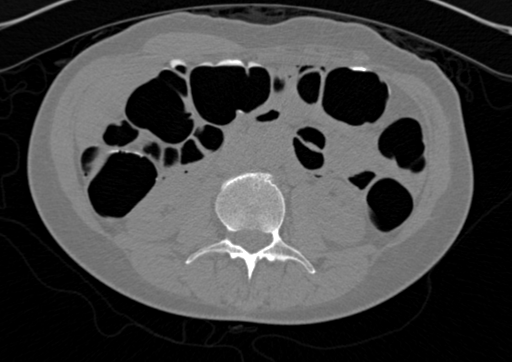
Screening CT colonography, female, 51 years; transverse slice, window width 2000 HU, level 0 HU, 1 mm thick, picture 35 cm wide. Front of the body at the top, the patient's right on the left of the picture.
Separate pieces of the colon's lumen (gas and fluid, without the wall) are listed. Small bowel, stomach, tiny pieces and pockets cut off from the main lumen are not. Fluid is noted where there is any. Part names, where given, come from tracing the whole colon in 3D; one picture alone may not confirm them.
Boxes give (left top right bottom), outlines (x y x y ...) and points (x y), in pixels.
Position: prone (face down), as the fluid layers on the anterior side.
Level: about 5 cm above the top of the iliac crests. The open lumen of the colon shows in 8 places.
Ascending colon, on the patient's right, at (82 148 94 165): 0.6 cm wide. Ascending colon near the right colic (hepatic) flexure, on the patient's right, at (88 149 156 216): 3.4 cm wide, gas-filled; some tagged residue lies along the wall. Transverse colon, on the patient's right, at (126 70 192 142): 3.3 cm wide. Transverse colon, near the midline, at (190 60 269 124): 3.6 cm wide, 10% of it is fluid, tagged bright, near 540 HU, up to 7 mm deep, fluid at (200 60 259 69). Transverse colon, on the patient's left, at (298 73 319 102): 1.4 cm wide. Transverse colon, on the patient's left, at (323 67 387 124): 3.8 cm wide, a little fluid, tagged bright, near 920 HU, up to 3 mm deep, fluid at (351 67 368 71). Descending colon, on the patient's left, at (367 179 412 230): 2.7 cm wide. Transverse colon near the left colic (splenic) flexure, on the patient's left, at (379 118 423 171): 2.6 cm wide.